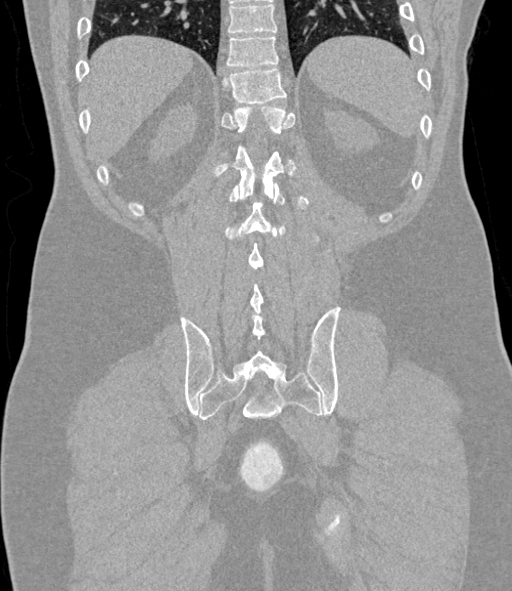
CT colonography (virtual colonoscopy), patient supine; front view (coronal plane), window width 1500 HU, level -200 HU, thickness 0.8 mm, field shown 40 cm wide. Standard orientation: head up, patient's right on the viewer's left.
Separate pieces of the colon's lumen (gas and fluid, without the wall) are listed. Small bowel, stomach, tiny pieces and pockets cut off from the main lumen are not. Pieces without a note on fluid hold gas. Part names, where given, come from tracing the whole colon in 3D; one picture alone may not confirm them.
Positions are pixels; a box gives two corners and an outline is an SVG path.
The open lumen of the colon shows in one place.
1. Rectum, near the midline: x1=240 y1=442 x2=283 y2=490; 3.2 cm wide; filled with fluid, tagged bright, near 320 HU.